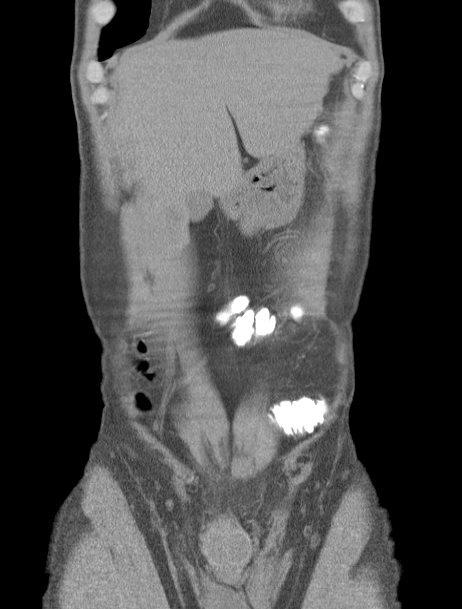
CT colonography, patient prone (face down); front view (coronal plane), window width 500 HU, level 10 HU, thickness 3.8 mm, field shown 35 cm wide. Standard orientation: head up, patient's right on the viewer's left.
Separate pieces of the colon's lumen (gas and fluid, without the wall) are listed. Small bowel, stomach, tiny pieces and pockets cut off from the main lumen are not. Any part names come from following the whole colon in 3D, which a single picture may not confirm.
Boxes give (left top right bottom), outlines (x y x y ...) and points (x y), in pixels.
3 separate pieces of colon lumen.
1. Colon, near the midline: outline (264 310 273 320 272 328 265 332 259 332 252 324 250 327 251 330 246 338 242 341 239 341 236 333 239 331 240 328 240 319 248 312 255 316 256 319); 1.3 cm wide; fluid-filled, almost no gas, tagged (1060 HU).
2. Colon, near the midline: (237 298 245 309); 0.6 cm wide; fluid-filled, almost no gas, contrast-tagged, about 770 HU.
3. Colon, on the patient's left: (277 400 320 429); 2.1 cm wide; filled with fluid, tagged bright, near 1150 HU.